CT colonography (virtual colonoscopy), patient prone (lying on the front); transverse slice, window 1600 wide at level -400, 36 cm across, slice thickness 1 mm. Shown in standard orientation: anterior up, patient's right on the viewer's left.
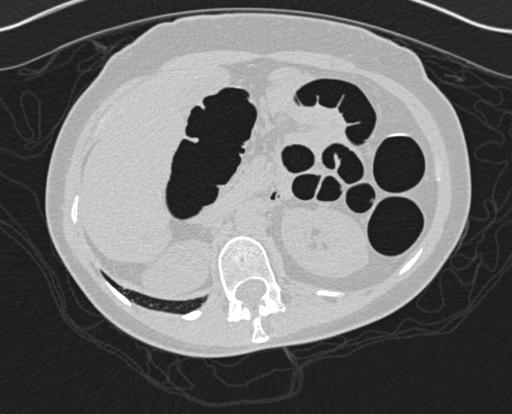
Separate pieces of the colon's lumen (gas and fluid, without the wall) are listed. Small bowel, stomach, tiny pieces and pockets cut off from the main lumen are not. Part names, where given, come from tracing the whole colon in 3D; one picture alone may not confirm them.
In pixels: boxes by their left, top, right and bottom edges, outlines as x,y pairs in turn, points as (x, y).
The slice lies about 10 cm above the iliac crests. Colon lumen: 3 pieces.
| Part | Side | Place | Width | Content |
| --- | --- | --- | --- | --- |
| transverse colon running into the hepatic flexure | on the patient's right | outline (226,88,244,90,256,112,249,137,240,145,244,150,238,153,240,161,225,183,215,185,217,194,212,202,202,205,195,214,177,217,167,202,173,158,183,140,194,144,199,141,197,136,186,133,191,111,197,106,204,110,204,99) | 3.6 cm | gas only |
| descending colon | on the patient's left | (l=368, t=197, r=422, b=255) | 3.6 cm | gas only |
| transverse colon | on the patient's left | (l=374, t=137, r=424, b=191) | 3.5 cm | gas, with bright residue at its wall |